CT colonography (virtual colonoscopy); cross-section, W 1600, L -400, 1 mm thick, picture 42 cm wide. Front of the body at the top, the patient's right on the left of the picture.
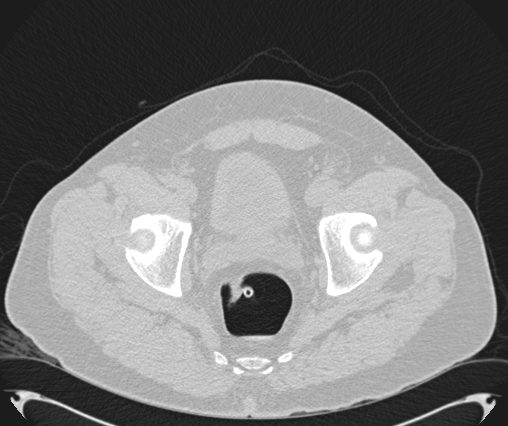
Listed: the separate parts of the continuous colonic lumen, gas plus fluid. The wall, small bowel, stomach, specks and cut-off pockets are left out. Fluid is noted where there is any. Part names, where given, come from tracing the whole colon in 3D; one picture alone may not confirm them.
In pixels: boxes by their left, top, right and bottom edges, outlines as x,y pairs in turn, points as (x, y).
Patient supine (lying on the back): fluid settles along the back wall.
Height: about 12 cm below the iliac crests. Colon lumen: one piece.
1. Rectum, near the midline: (l=221, t=274, r=291, b=340); 3.6 cm wide; about 5% fluid, not tagged, about 80 HU, up to 6 mm deep, fluid at (l=241, t=334, r=270, b=340).
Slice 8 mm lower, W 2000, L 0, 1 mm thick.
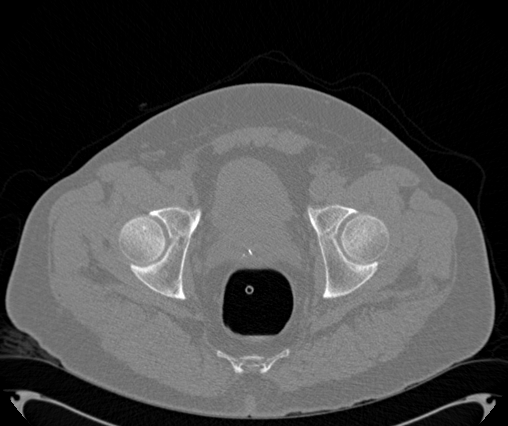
One piece of colon lumen.
1. Rectum, near the midline: (l=223, t=270, r=292, b=341); 5.5 cm wide; about 5% fluid, untagged (60 HU), up to 7 mm deep, fluid at (l=247, t=334, r=271, b=341).
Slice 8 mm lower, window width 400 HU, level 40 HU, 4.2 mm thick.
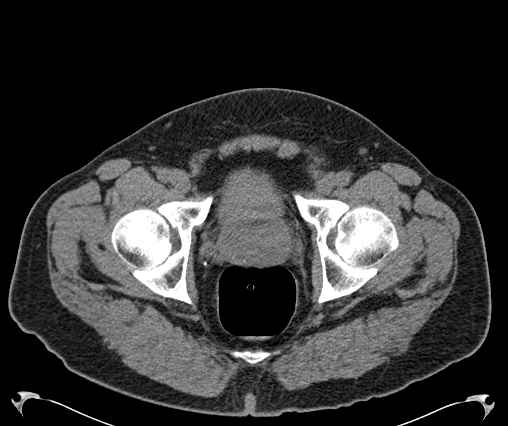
The open lumen of the colon shows in one place.
1. Rectum, across the midline: (l=220, t=269, r=294, b=333); 5.2 cm wide.